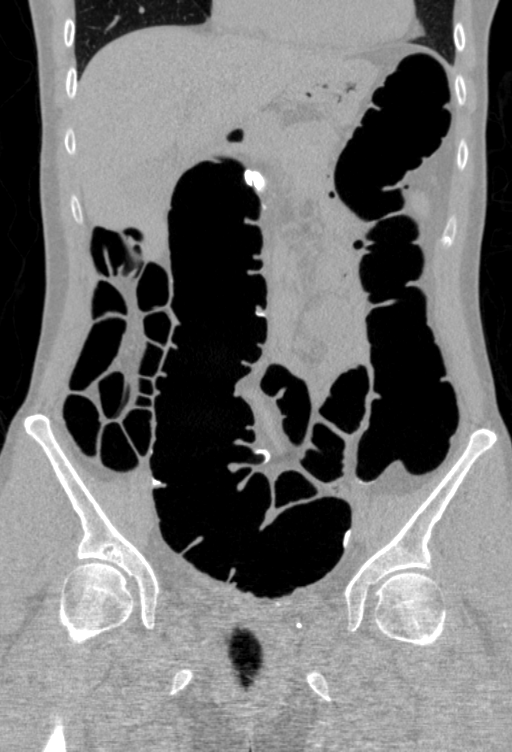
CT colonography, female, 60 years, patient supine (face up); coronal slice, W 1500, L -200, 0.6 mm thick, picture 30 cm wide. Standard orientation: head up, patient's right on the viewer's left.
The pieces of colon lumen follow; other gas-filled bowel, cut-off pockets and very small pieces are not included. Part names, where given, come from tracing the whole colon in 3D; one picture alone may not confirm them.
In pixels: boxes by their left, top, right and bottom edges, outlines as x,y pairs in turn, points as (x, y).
The open lumen of the colon shows in 6 places.
| Part | Side | Place | Width | Content |
| --- | --- | --- | --- | --- |
| ascending colon near the right colic (hepatic) flexure | across the midline | outline (226,159,265,179,263,188,252,188,257,217,242,219,261,237,259,252,251,255,261,265,245,272,264,281,264,307,255,304,253,313,264,318,265,337,255,344,260,349,255,361,240,360,249,370,232,392,248,405,253,421,244,426,253,440,236,437,232,444,250,449,259,461,231,461,226,467,232,474,250,470,235,485,237,492,254,474,266,478,270,500,259,531,289,508,323,497,349,508,334,565,317,580,275,596,237,587,230,581,235,566,221,580,189,561,184,555,202,535,174,550,164,539,154,498,154,489,168,485,154,476,150,461,161,393,156,381,168,376,162,368,170,348,178,348,172,337,181,325,171,306,172,197,191,168) | 4.8 cm | under 5% fluid, tagged bright, near 1510 HU, fluid at (l=242, t=170, r=265, b=189) |
| rectum | near the midline | outline (247,634,249,637,248,639,254,642,249,644,249,646,252,647,249,648,249,651,252,653,257,653,256,658,258,659,258,661,255,663,257,664,256,667,250,667,249,669,240,669,242,667,250,667,253,663,248,661,243,665,239,665,238,662,234,662,235,659,238,658,237,656,240,651,237,650,237,647,233,647,232,644,235,640,241,641,243,639,242,637,234,637,246,636) | 0.8 cm | no fluid |
| sigmoid colon | on the patient's left | outline (318,423,327,427,343,441,342,457,339,462,341,464,341,473,328,481,314,476,302,465,302,460,310,449,319,453,321,451,312,440,314,426) | 1.6 cm | gas only |
| sigmoid colon near the descending colon | on the patient's left | outline (360,366,365,370,368,385,363,399,364,410,358,425,351,432,347,432,324,417,320,413,320,408,332,395,331,388,340,375,350,370,357,370) | 2.1 cm | gas-filled, no fluid |
| left colic (splenic) flexure running into the transverse colon | on the patient's left | outline (413,55,427,55,442,68,448,100,441,107,449,114,449,124,435,150,422,155,420,163,405,170,395,183,380,188,382,192,398,189,401,207,368,220,341,198,335,181,337,163,357,127,363,125,366,112,370,108,382,109,373,100,376,90,384,87,402,60) | 3.8 cm | filled with gas |
| transverse colon | on the patient's left | outline (393,216,406,216,415,226,417,233,410,243,419,248,422,263,418,276,406,281,404,287,412,286,423,296,425,325,431,331,444,368,438,380,452,388,457,421,448,437,444,457,432,469,414,473,397,458,375,477,364,480,357,473,359,444,370,426,372,403,382,398,374,389,367,316,374,308,388,307,398,300,372,302,371,293,362,283,360,268,364,256,372,252,368,247,376,243,369,234,380,221) | 4.6 cm | gas-filled, no fluid |